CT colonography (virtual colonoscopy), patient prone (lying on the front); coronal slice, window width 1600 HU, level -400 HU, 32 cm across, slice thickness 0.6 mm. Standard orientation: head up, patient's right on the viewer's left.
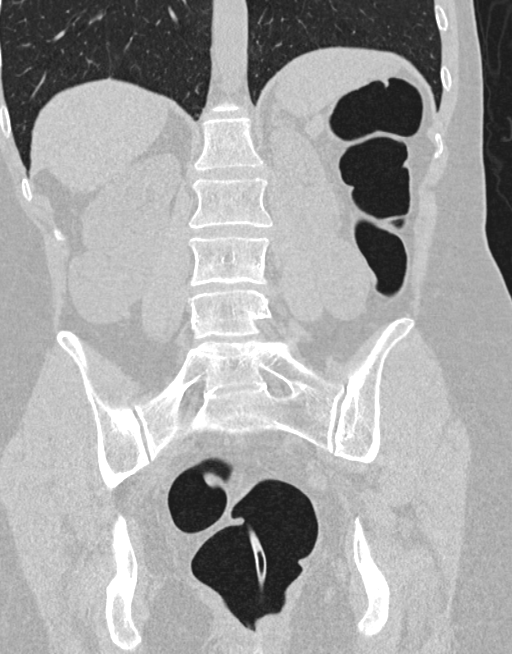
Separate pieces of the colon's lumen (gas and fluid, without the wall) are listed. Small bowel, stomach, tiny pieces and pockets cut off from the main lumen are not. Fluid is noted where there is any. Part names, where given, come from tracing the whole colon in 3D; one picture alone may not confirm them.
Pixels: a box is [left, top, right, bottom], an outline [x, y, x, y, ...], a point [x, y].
Colon lumen: 5 pieces.
Sigmoid colon near the rectum, on the patient's right, at [168, 461, 229, 531]: 3.0 cm wide. Rectum, across the midline, at outline [268, 480, 291, 485, 305, 495, 314, 513, 316, 537, 310, 551, 297, 559, 301, 570, 285, 587, 279, 611, 255, 617, 253, 625, 246, 622, 246, 626, 217, 590, 198, 579, 192, 561, 217, 532, 243, 524, 242, 516, 232, 516, 234, 507, 256, 485] (without the non-lumen island at outline [248, 524, 256, 532, 267, 559, 267, 574, 264, 582, 264, 588, 261, 593, 259, 592, 257, 584, 254, 559, 247, 534]): 3.9 cm wide, gas, with bright residue at its wall. Descending colon near the splenic flexure, on the patient's left, at [330, 78, 421, 139]: 3.0 cm wide. Transverse colon, on the patient's left, at [340, 137, 408, 217]: 3.4 cm wide. Descending colon, on the patient's left, at outline [363, 221, 395, 235, 402, 243, 405, 253, 404, 274, 400, 286, 391, 293, 378, 290, 378, 278, 358, 245, 356, 227]: 2.4 cm wide.